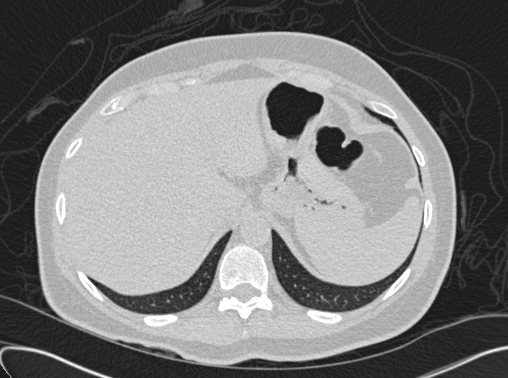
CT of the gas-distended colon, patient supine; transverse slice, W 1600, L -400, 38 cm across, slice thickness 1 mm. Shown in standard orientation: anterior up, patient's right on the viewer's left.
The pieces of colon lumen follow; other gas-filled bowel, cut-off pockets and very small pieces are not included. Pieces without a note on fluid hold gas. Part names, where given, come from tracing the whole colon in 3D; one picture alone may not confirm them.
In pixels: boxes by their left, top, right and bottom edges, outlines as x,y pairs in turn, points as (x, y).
Height: about 15 cm above the iliac crests. Colon lumen: one piece.
| Part | Side | Place | Width |
| --- | --- | --- | --- |
| splenic flexure | on the patient's left | outline (324,127,337,128,343,133,344,138,340,143,342,148,345,148,352,141,357,141,361,146,359,155,352,159,346,168,343,169,337,165,327,165,319,157,316,151,318,143,317,137,318,132) | 1.8 cm |
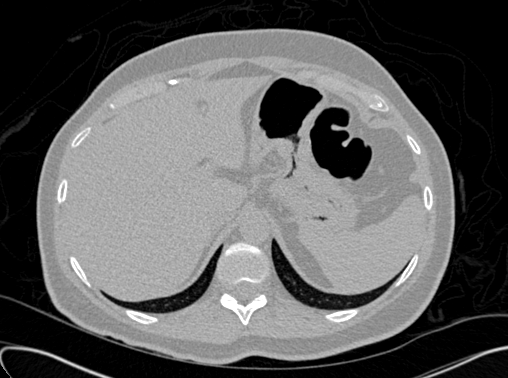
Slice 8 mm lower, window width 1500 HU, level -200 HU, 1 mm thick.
The open lumen of the colon shows in one place.
| Part | Side | Place | Width |
| --- | --- | --- | --- |
| splenic flexure | on the patient's left | outline (330,108,342,109,347,113,346,125,333,122,329,126,332,131,347,133,348,136,341,141,341,146,345,148,354,138,358,138,364,147,368,146,370,149,370,158,357,178,333,175,327,168,320,166,314,156,310,132,318,116) | 2.2 cm |
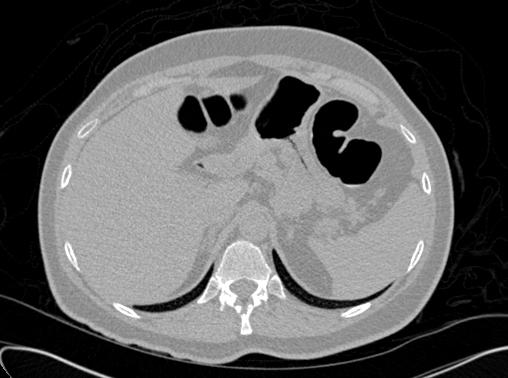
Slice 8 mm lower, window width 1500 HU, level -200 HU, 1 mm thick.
The open lumen of the colon shows in 4 places.
| Part | Side | Place | Width |
| --- | --- | --- | --- |
| hepatic flexure | on the patient's right | (l=179, t=96, r=206, b=131) | 1.8 cm |
| hepatic flexure | near the midline | (l=203, t=96, r=230, b=125) | 1.5 cm |
| hepatic flexure | near the midline | (l=231, t=95, r=244, b=108) | 0.8 cm |
| splenic flexure | on the patient's left | outline (336,100,352,104,357,111,355,120,347,129,337,128,331,132,333,137,344,138,337,153,340,154,355,139,373,142,380,149,380,158,364,182,346,183,339,176,332,175,316,152,313,143,315,116,321,107) | 2.7 cm |